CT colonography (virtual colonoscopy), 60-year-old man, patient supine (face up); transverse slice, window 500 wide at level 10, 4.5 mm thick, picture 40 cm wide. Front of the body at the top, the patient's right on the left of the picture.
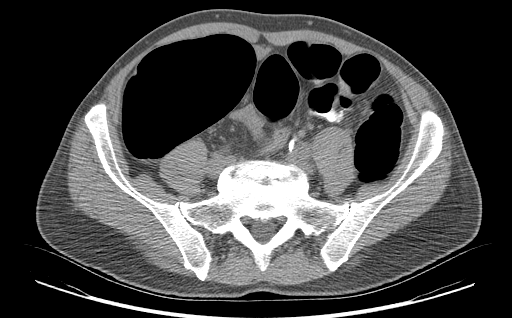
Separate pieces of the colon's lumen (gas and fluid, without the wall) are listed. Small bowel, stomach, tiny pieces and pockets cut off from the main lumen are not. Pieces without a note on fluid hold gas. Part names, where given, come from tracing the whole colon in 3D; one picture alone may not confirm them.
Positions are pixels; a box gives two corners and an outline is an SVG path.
Height: about 4 cm below the top of the iliac crests. The open lumen of the colon shows in 7 places.
Stretch from the ascending colon to the cecum, on the patient's right, at x1=123 y1=35 x2=254 y2=157: 7.0 cm wide. Sigmoid colon, near the midline, at x1=254 y1=56 x2=298 y2=116: 3.3 cm wide. Sigmoid colon, on the patient's left, at outline M296 43H301L303 46V64L305 68V74L299 71L288 54L290 47Z: 1.2 cm wide. Sigmoid colon, on the patient's left, at x1=309 y1=45 x2=340 y2=77: 2.2 cm wide. Sigmoid colon, on the patient's left, at outline M327 85H332L335 87L330 93V108L332 110L331 120L320 116L316 113V97L310 100L311 94L314 90L321 89Z: 1.2 cm wide, 20% of it is fluid, contrast-tagged, about 440 HU, up to 10 mm deep, fluid at x1=316 y1=108 x2=332 y2=120. Sigmoid colon, on the patient's left, at x1=341 y1=55 x2=378 y2=92: 2.4 cm wide. Sigmoid-descending junction, on the patient's left, at x1=355 y1=105 x2=401 y2=177: 3.0 cm wide.
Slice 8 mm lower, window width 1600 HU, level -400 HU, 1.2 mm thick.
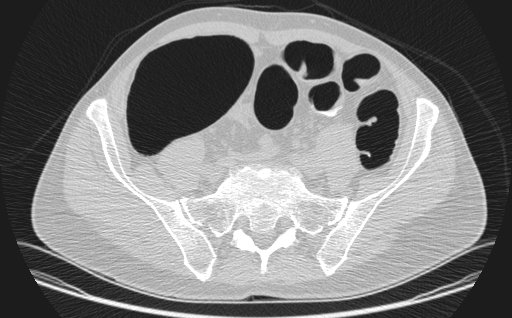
The open lumen of the colon shows in 6 places.
Stretch from the ascending colon to the cecum, on the patient's right, at x1=127 y1=36 x2=253 y2=154: 7.2 cm wide. Sigmoid colon, near the midline, at x1=254 y1=65 x2=297 y2=128: 3.1 cm wide. Sigmoid colon, on the patient's left, at x1=284 y1=41 x2=332 y2=78: 2.1 cm wide. Sigmoid colon, on the patient's left, at x1=309 y1=82 x2=338 y2=115: 1.8 cm wide, fluid fills about 15%, tagged bright, near 410 HU, up to 6 mm deep, fluid at x1=319 y1=108 x2=337 y2=115. Sigmoid colon, on the patient's left, at outline M362 54L373 56L378 61L379 68L376 73L369 77H354L352 80L358 87L355 90H349L345 87L342 78L344 64L346 61Z: 1.8 cm wide. Sigmoid-descending junction, on the patient's left, at x1=356 y1=90 x2=398 y2=168: 2.4 cm wide.
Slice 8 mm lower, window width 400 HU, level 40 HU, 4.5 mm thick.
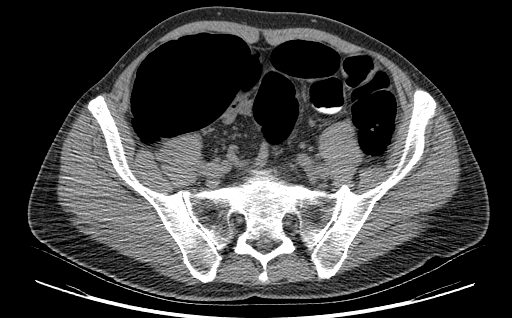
Colon lumen: 8 pieces.
Cecum near the ascending colon, on the patient's right, at x1=132 y1=34 x2=247 y2=136: 6.9 cm wide. Ascending colon, on the patient's right, at x1=134 y1=122 x2=154 y2=139: 0.6 cm wide. Cecum, near the midline, at x1=246 y1=64 x2=256 y2=85: 0.5 cm wide. Sigmoid colon, near the midline, at x1=254 y1=74 x2=297 y2=139: 3.0 cm wide. Sigmoid colon, on the patient's left, at x1=273 y1=41 x2=338 y2=76: 2.8 cm wide. Sigmoid colon, on the patient's left, at x1=315 y1=79 x2=341 y2=112: 1.6 cm wide, fluid fills about 25%, tagged bright, near 420 HU, up to 8 mm deep, fluid at x1=317 y1=103 x2=341 y2=112. Sigmoid colon, on the patient's left, at outline M350 58H359L368 68L364 71V76L354 85H349L348 82L353 81L354 78L345 69V62Z: 1.4 cm wide. Sigmoid colon near the descending colon, on the patient's left, at outline M378 75L384 77L385 85L368 90L365 94L373 96L381 91L389 93L394 100V115L390 131L383 139L386 140L384 145L373 152L367 151L363 147L361 135L369 132L376 134L378 130L376 129L382 125L376 120L367 127L356 125L353 121V105L361 100L360 95L354 96L355 93L370 84Z: 2.1 cm wide.